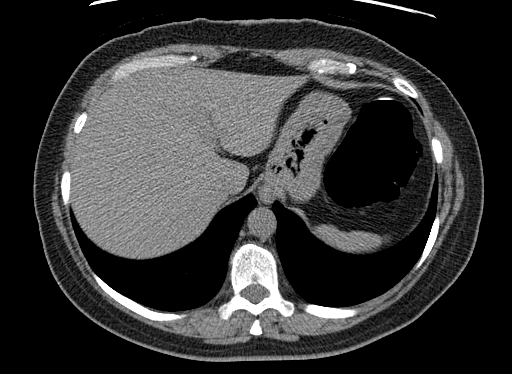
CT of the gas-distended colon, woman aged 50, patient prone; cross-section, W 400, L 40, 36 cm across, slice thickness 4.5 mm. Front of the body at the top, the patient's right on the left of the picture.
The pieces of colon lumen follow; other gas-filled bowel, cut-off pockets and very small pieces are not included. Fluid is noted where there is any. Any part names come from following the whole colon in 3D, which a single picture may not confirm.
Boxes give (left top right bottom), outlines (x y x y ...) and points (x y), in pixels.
Level: about 20 cm above the iliac crests. The open lumen of the colon shows in one place.
1. Left colic (splenic) flexure, on the patient's left: (325 101 419 205); 4.8 cm wide.